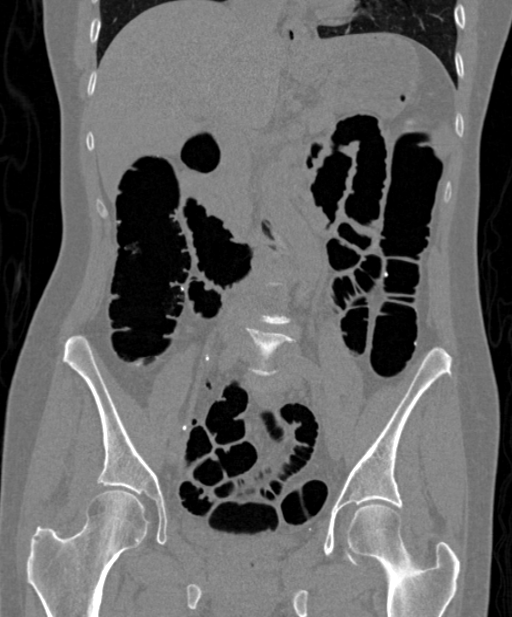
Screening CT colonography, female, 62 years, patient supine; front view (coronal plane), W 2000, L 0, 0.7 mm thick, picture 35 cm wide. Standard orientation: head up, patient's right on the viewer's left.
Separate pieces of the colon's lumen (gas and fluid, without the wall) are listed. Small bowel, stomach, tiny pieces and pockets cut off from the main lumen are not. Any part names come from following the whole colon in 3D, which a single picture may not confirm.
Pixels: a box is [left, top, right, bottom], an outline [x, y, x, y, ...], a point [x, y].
The open lumen of the colon shows in 8 places.
| Part | Side | Place | Width | Content |
| --- | --- | --- | --- | --- |
| ascending colon | on the patient's right | [109, 157, 189, 361] | 4.2 cm | a trace of fluid |
| sigmoid colon | near the midline | [210, 502, 277, 532] | 1.9 cm | gas only |
| sigmoid colon | near the midline | [264, 413, 280, 437] | 0.5 cm | gas only |
| sigmoid colon | near the midline | outline [294, 492, 296, 492, 298, 495, 300, 506, 303, 515, 306, 519, 302, 522, 299, 522, 298, 524, 288, 522, 284, 518, 283, 510, 281, 507, 282, 502, 287, 497, 287, 495] | 1.3 cm | gas only |
| sigmoid colon | on the patient's left | [303, 480, 326, 515] | 1.6 cm | no fluid |
| junction of the sigmoid and descending colon | on the patient's left | [371, 302, 416, 376] | 2.7 cm | gas-filled, no fluid |
| descending colon near the left colic (splenic) flexure | on the patient's left | [380, 133, 441, 259] | 3.2 cm | filled with gas |
| descending colon | on the patient's left | [384, 260, 418, 293] | 2.0 cm | gas-filled, no fluid |